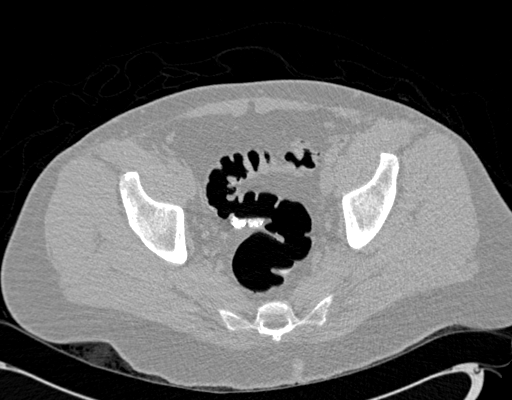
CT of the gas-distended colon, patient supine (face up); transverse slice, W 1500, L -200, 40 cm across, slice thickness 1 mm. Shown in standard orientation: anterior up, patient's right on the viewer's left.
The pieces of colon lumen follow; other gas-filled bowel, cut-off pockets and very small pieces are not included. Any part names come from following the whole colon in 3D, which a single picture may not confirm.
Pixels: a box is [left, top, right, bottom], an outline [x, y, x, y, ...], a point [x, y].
The slice lies about 11 cm below the iliac crests. Colon lumen: 3 pieces.
Colonic loop, across the midline, at outline [234, 154, 241, 156, 245, 177, 225, 176, 226, 187, 234, 188, 225, 195, 229, 202, 237, 198, 241, 204, 250, 192, 255, 201, 261, 193, 270, 194, 276, 197, 275, 209, 284, 200, 299, 203, 310, 219, 310, 229, 303, 233, 310, 240, 307, 253, 293, 259, 291, 265, 270, 267, 270, 272, 282, 281, 263, 290, 254, 291, 238, 280, 233, 270, 236, 251, 256, 233, 281, 244, 285, 238, 265, 227, 272, 222, 269, 216, 264, 216, 258, 226, 235, 227, 231, 213, 225, 218, 220, 216, 207, 196, 212, 171, 223, 168, 223, 157, 233, 163]: 3.0 cm wide, 5% of it is fluid, contrast-tagged, about 650 HU, up to 12 mm deep, fluid at [230, 213, 263, 228]. Colonic loop, near the midline, at [248, 151, 258, 170]: 0.7 cm wide, gas only. Colonic loop, on the patient's left, at [285, 151, 314, 167]: 0.7 cm wide, filled with gas.